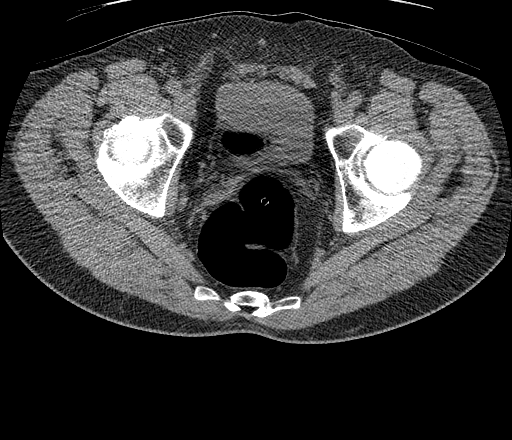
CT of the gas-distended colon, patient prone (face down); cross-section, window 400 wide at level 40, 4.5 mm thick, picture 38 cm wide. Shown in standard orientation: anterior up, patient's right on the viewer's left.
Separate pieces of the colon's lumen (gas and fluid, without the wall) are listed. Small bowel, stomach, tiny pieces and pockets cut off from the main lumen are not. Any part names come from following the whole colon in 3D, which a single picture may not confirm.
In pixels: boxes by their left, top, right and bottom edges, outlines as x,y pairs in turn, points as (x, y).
Height: about 13 cm below the top of the iliac crests. Colon lumen: one piece.
Rectum, near the midline, at (l=199, t=180, r=290, b=286): 3.2 cm wide, no fluid.